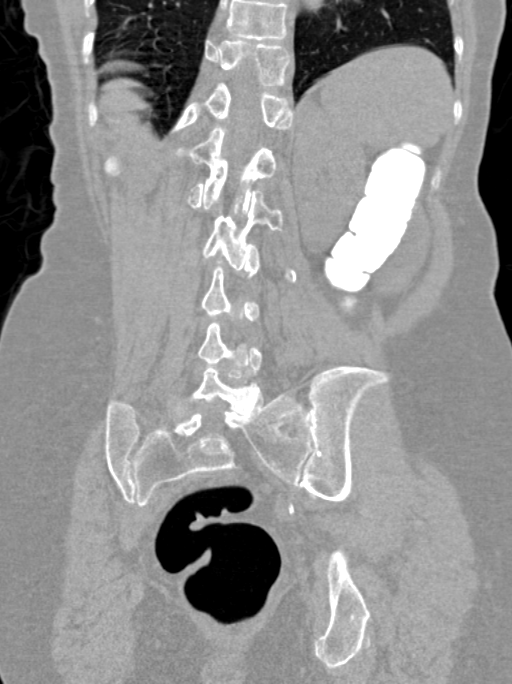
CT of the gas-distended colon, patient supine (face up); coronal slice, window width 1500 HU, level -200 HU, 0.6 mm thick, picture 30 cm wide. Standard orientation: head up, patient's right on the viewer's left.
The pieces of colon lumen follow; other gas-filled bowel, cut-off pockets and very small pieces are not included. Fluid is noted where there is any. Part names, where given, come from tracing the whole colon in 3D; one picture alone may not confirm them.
In pixels: boxes by their left, top, right and bottom edges, outlines as x,y pairs in turn, points as (x, y).
2 separate pieces of colon lumen.
| Part | Side | Place | Width | Content |
| --- | --- | --- | --- | --- |
| rectum near the sigmoid colon | - | outline (221,487,247,490,250,503,239,511,222,507,218,515,205,516,195,511,188,529,200,531,211,524,259,527,271,538,280,561,258,611,228,623,194,607,185,592,190,576,210,563,210,546,175,572,162,566,156,552,156,539,171,509,191,494) | 4.0 cm | gas |
| descending colon | on the patient's left | outline (404,145,418,147,424,171,411,207,402,216,396,245,368,273,360,288,348,291,334,286,326,275,326,261,342,236,353,231,352,220,371,193,373,165,388,150) | 3.0 cm | fluid-filled, almost no gas, tagged bright, near 1080 HU |